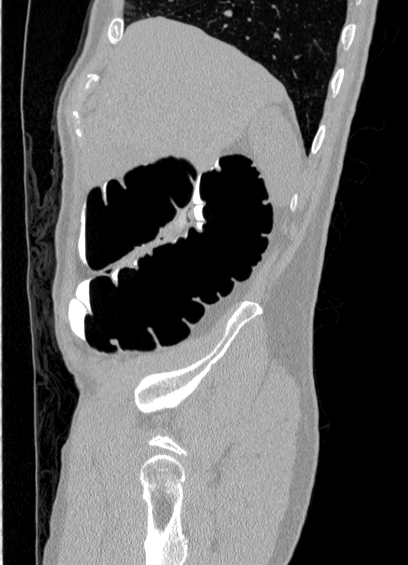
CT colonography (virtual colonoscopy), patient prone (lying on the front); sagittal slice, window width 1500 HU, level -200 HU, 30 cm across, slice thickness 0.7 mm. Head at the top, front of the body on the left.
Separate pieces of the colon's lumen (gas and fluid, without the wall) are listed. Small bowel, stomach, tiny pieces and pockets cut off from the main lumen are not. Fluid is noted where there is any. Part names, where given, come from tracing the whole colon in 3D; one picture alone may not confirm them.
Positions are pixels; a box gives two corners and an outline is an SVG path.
The plane lies 9 cm right of the midline. The open lumen of the colon shows in 2 places.
1. Ascending colon near the hepatic flexure: outline M230 155L251 161L267 194L261 203L270 204L272 212L269 232L260 233L266 247L248 277L231 276V290L225 296L216 291L214 302L192 297L203 314L194 322L180 319L189 332L176 343L162 345L150 326L151 349L122 348L110 338L116 348L106 352L79 338L68 317L79 285L106 276L116 288L115 271H138L134 261L151 257L153 249L186 239L191 228L202 233L198 223L207 222L194 215L196 182L207 171L219 173L221 157Z; 4.8 cm wide; about 5% fluid, tagged bright, near 1120 HU, up to 19 mm deep, fluid at x1=193 y1=182 x2=206 y2=220, x1=113 y1=271 x2=119 y2=278 and x1=68 y1=279 x2=92 y2=340.
2. Transverse colon near the hepatic flexure: outline M170 156L184 160L195 170L194 179L187 174L192 185L189 201L181 207L170 196L175 209L173 217L159 226L153 238L134 245L120 258L96 270L82 263L78 244L84 199L99 188L107 206L109 181H117L126 190L124 177L129 171Z; 4.1 cm wide; fluid fills about 5%, contrast-tagged, about 820 HU, fluid at x1=78 y1=199 x2=89 y2=265.